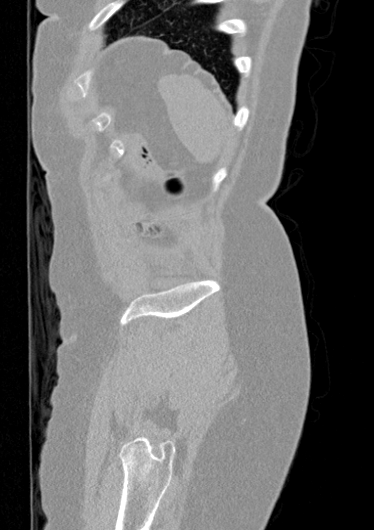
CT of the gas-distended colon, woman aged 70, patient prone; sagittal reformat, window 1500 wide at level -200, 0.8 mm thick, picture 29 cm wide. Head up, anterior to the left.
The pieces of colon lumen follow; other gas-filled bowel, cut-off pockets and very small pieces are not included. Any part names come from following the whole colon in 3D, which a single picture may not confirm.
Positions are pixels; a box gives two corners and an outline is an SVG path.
The plane lies 12 cm left of the midline. Colon lumen: one piece.
1. Descending colon: x1=167 y1=179 x2=180 y2=191; 0.9 cm wide; gas only.